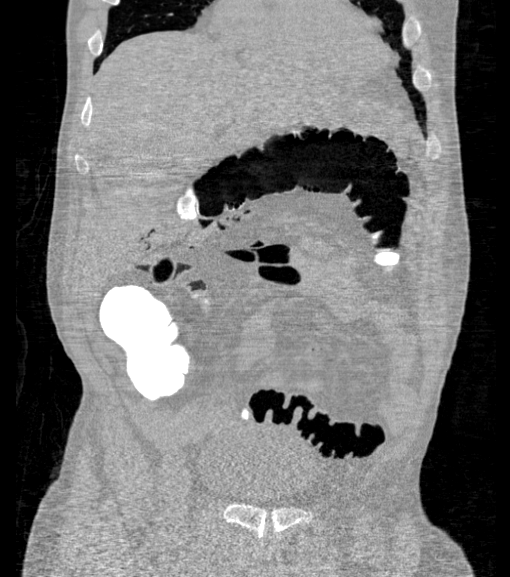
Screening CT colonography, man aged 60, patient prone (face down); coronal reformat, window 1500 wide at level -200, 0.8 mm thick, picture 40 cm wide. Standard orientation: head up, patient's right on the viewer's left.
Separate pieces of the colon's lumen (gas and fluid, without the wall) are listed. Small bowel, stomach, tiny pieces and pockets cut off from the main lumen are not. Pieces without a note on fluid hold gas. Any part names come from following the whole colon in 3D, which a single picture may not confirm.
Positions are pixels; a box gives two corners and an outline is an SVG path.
The open lumen of the colon shows in 3 places.
1. Cecum, on the patient's right: outline M124 286L148 291L166 307L170 322L177 329L170 343L182 347L189 361L181 386L172 394L149 399L140 393L127 371L125 348L104 331L101 306L105 296L111 289Z; 4.6 cm wide; fluid-filled, almost no gas, tagged bright, near 1020 HU.
2. Transverse colon, across the midline: outline M308 129L310 131L316 129L315 132L317 134L327 130L328 139L334 133L344 129L351 132L354 137L359 135L364 142L369 137L377 138L383 141L387 147L384 152H391L394 156L395 161L392 163L395 164H388L387 167L395 168V175L400 172L406 176V180L403 181L405 183L407 182L408 194L406 196L397 195L405 204V209L399 226L397 245L390 250L398 254V260L390 270H387L384 264H379L375 260L376 255L380 252L376 249L374 243L378 238L373 237L374 233L366 228L364 223L368 220L359 216L356 211L358 205L347 194L353 187L351 182H347L344 188L340 186L336 188V191L341 192H327L326 189L323 192L320 189L314 191L312 189L314 186L321 189V184L312 182V186L310 183L318 182L324 186V183L330 180L327 177L320 179V176L315 179L313 176L305 177L309 174L307 172L303 175L300 173L298 177L303 179H296L306 186L305 189L302 186L296 185L290 189L286 187L283 190L276 189L273 192L268 191L255 198L254 195L251 197L253 195L252 193L248 194L247 192L243 201L238 206H234L219 214L203 215L194 218H184L179 215L177 211L179 201L189 190L195 188L194 184L197 180L226 158L234 156L238 160L247 152H251L252 149H256L262 154L267 150L268 152L270 151L268 153L269 156H274L275 154L272 153L275 150L273 149L274 147L270 145L273 141L289 134H292L294 138L298 137L304 140L305 138L302 133L308 134L305 131Z (less an island that is not lumen, at outline M252 162L260 165L263 162L269 163L266 166L265 165L264 168L266 170L272 168V171L276 172L275 174L266 177L274 180L270 183L274 187L273 189L269 191L265 190V188L259 182V178L255 175H251L245 169L246 167L248 168L250 166L249 164Z); 3.8 cm wide; about 10% fluid, tagged bright, near 1060 HU, fluid at x1=177 y1=189 x2=203 y2=217 and x1=373 y1=229 x2=398 y2=270.
3. Sigmoid colon, on the patient's left: outline M260 390L281 393V408L284 410L291 404L292 397H304L312 406L306 413L308 420L318 413L326 415L330 426L335 423L353 424L354 435L358 438L363 424L379 426L383 441L365 455H354L351 450L342 457H335L337 454L333 448L328 456L325 455L320 451L324 442H312L315 432L312 431L305 438L302 436L303 429L298 428L304 411L301 405L292 410L287 423L273 421L274 410L271 407L258 421L250 401Z; 2.2 cm wide.